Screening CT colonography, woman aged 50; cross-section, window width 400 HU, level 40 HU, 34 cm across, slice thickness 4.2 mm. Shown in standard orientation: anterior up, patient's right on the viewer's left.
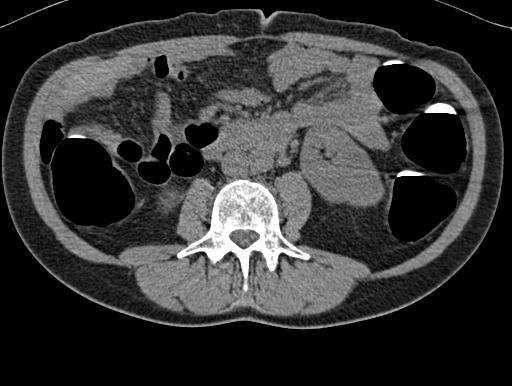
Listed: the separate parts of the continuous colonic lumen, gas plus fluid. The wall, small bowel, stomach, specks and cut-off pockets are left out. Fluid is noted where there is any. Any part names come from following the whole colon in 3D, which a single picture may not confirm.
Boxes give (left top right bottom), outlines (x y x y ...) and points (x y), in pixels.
Position: prone, as the fluid layers on the anterior side.
Height: about 6 cm above the top of the iliac crests. 4 separate pieces of colon lumen.
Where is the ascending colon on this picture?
On the patient's right, (53 139 132 224), 4.0 cm wide, gas-filled; some tagged residue lies along the wall.
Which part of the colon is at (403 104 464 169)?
Transverse colon, 3.5 cm wide, 10% of it is fluid, tagged bright, near 1100 HU, up to 8 mm deep, fluid at (426 104 454 115).
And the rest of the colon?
Transverse colon, on the patient's left, (376 65 433 111), 2.9 cm wide, gas-filled; some tagged residue lies along the wall.
Descending colon, on the patient's left, (391 172 454 239), 3.3 cm wide, a little fluid, tagged (770 HU), up to 4 mm deep, fluid at (399 172 420 177).